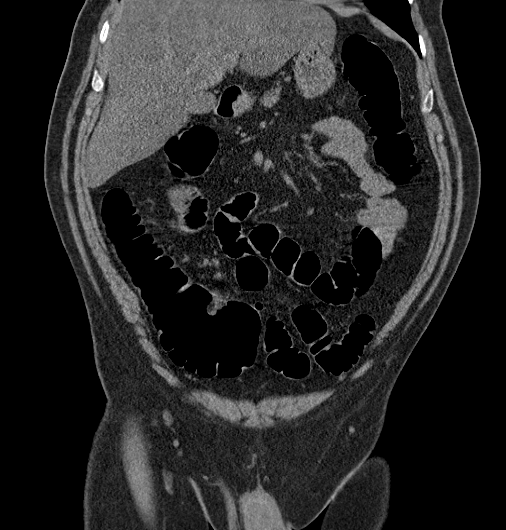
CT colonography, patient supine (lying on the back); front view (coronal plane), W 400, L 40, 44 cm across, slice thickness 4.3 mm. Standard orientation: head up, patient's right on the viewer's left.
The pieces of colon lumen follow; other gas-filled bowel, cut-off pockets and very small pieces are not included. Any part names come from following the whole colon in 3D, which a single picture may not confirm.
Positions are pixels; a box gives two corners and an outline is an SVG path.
The open lumen of the colon shows in 10 places.
Ascending colon, on the patient's right, at outline M112 190L121 192L129 201L128 206L133 211L126 218L128 219L135 215L138 217L137 222L127 227L124 231L129 232L142 226V232L119 243L109 233L110 225L105 222L103 213L105 198Z: 2.2 cm wide, gas only. Stretch from the ascending colon to the cecum, on the patient's right, at outline M146 235L151 241L145 246L153 247L146 252L161 251L147 263L168 258L171 264L163 271L178 269L186 278L168 302L198 286L209 296L204 311L210 318L227 309L229 303L248 306L255 312L258 331L254 353L251 362L242 364L238 373L220 375V362L216 360L214 373L205 376L196 366L187 369V358L180 364L171 357L176 347L163 345L164 331L157 327L154 313L142 295L143 288L135 282L134 271L119 252Z: 4.4 cm wide, gas only. Transverse colon near the hepatic flexure, on the patient's right, at x1=165 y1=129 x2=216 y2=170: 2.7 cm wide, filled with gas. Sigmoid colon, near the midline, at x1=237 y1=257 x2=266 y2=290: 2.5 cm wide, gas-filled, no fluid. Sigmoid colon, on the patient's left, at outline M278 321L282 324L280 329L288 337V348H294L297 355L304 354L308 360V370L305 373L294 376L289 375L284 373L283 368L277 370L269 364V357L282 348L275 346L267 350V331Z: 1.9 cm wide, filled with gas. Sigmoid colon, on the patient's left, at outline M300 306H305L309 311L317 314L325 325L324 332L307 342L304 340L302 333L293 317L294 311Z: 2.1 cm wide, filled with gas. Sigmoid colon, on the patient's left, at x1=312 y1=337 x2=328 y2=352: 0.5 cm wide, gas-filled, no fluid. Sigmoid colon, on the patient's left, at outline M353 324L364 328L370 335L369 339L366 343L362 344L360 354H355V361H350V366L345 370L342 369L339 373L326 370L317 360V357L322 352H327L333 347H341L346 336L351 333L350 327Z: 2.0 cm wide, filled with gas. Descending colon running into the splenic flexure, on the patient's left, at outline M355 36L363 39L355 48H363L367 43L378 48L395 76L398 115L403 127L389 135L395 138L405 133L414 158L407 165V178L401 181L393 176L402 169L388 171L377 160L375 144L380 137L372 132L373 127L365 116L369 109L360 106V101L368 94H361L364 87H356L350 81L351 75L345 74V43Z: 3.4 cm wide, filled with gas. Sigmoid colon, on the patient's left, at x1=358 y1=316 x2=373 y2=327: 0.8 cm wide, gas only.